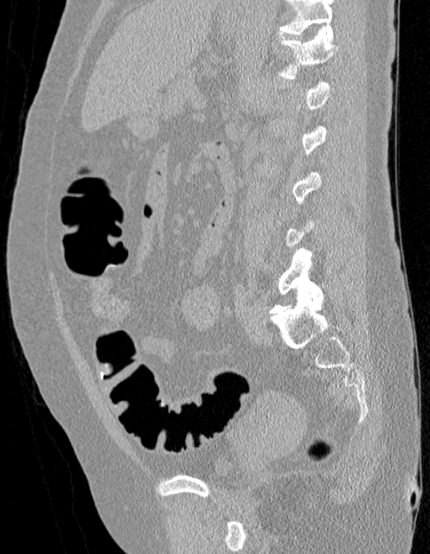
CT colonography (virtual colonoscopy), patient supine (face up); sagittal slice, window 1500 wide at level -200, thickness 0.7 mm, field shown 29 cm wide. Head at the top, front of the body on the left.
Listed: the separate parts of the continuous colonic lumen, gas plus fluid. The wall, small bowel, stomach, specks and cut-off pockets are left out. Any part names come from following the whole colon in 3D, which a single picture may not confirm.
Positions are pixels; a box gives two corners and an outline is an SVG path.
The plane lies 2 cm left of the midline. 4 separate pieces of colon lumen.
1. Transverse colon: x1=61 y1=178 x2=127 y2=275; 3.0 cm wide; gas only.
2. Sigmoid colon: outline M118 331H123L131 340L134 353L129 358L132 359V361L116 371L114 374L108 377H104V376H109L114 370V368L110 362L108 361L103 362L99 360L97 355L96 343L100 337L110 335L111 333Z; 2.1 cm wide; gas-filled; some tagged residue lies along the wall.
3. Sigmoid colon: outline M141 365L151 372L158 389L154 400L159 401L160 408L167 406L169 414L171 410L179 414L182 406L191 403L200 407L202 394L213 395L217 390L215 378L225 372L243 377L248 390L239 395V406L221 431L212 432L211 437L200 432L197 446L188 431L185 447L182 445L177 451L166 449L167 431L163 427L154 446L147 447L119 419L129 402H114L111 398L113 389Z; 2.5 cm wide; gas-filled, no fluid.
4. Rectum near the sigmoid colon: x1=311 y1=444 x2=327 y2=457; 0.6 cm wide; gas-filled, no fluid.